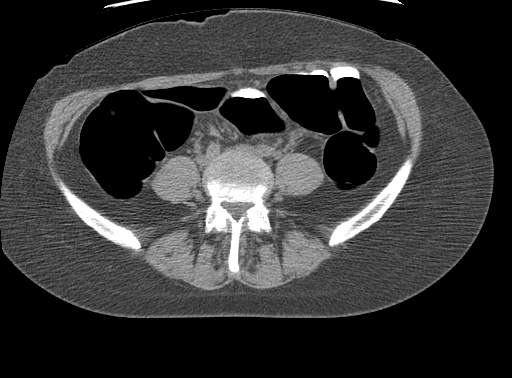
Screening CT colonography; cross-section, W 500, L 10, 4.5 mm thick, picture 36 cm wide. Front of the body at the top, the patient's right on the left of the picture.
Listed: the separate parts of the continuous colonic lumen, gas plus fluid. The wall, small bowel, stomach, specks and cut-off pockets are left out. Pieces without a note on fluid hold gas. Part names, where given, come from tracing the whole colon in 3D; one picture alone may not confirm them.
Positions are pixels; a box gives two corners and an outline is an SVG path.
Patient prone (face down): fluid settles along the anterior wall.
Level: about 1 cm below the iliac crests. 5 separate pieces of colon lumen.
1. Ascending colon near the cecum, on the patient's right: outline M121 91L134 92L148 104L173 106L191 115L187 135L172 149L165 147L156 126H150L163 155L157 159L150 152L146 154V162L151 166L149 173L135 178L131 182L138 183L136 192L125 197L104 187L81 152L86 153L90 146L81 141L86 121L98 108L109 118L115 116L119 110L103 101Z; 4.1 cm wide.
2. Sigmoid colon, on the patient's right: outline M174 88L204 90L222 89L223 92L215 106L206 109H198L176 99L160 97L147 93Z; 1.4 cm wide.
3. Sigmoid colon, near the midline: outline M245 89L256 90L262 94V98L278 121V127L245 132L222 113L221 109L226 103L233 99L235 94Z; 2.7 cm wide; fluid fills about 15%, tagged (2220 HU), up to 8 mm deep, fluid at x1=234 y1=89 x2=262 y2=99.
4. Transverse colon, on the patient's left: outline M339 67H351L358 74L357 81L373 119L364 129L348 125L339 101L335 104L340 125L337 130L326 133L309 128L292 118L267 88L283 73L321 70L329 73L326 85L334 95L339 85Z; 3.4 cm wide; about 10% fluid, tagged bright, near 830 HU, up to 9 mm deep, fluid at x1=337 y1=67 x2=358 y2=79 and x1=286 y1=70 x2=329 y2=78.
5. Junction of the sigmoid and descending colon, on the patient's left: x1=324 y1=133 x2=375 y2=181; 2.8 cm wide.